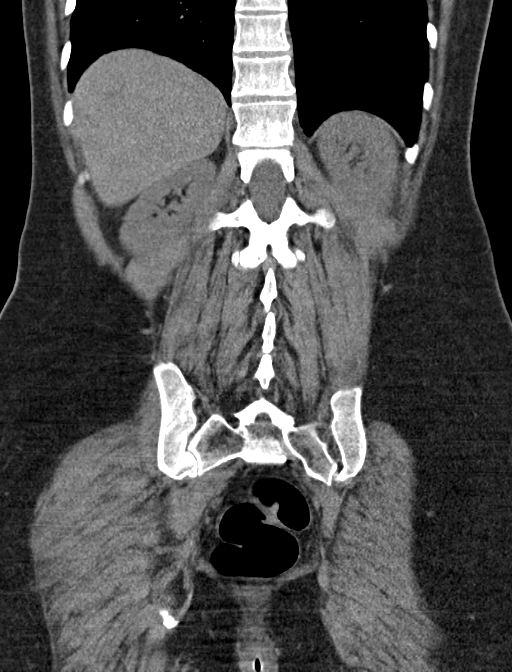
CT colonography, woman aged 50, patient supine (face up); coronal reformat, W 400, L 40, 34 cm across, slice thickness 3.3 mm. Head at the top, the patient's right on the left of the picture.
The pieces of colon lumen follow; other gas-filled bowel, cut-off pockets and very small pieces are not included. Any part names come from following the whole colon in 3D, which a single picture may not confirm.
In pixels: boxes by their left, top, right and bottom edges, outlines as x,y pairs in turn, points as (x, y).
2 separate pieces of colon lumen.
| Part | Side | Place | Width | Content |
| --- | --- | --- | --- | --- |
| rectum near the sigmoid colon | near the midline | (l=214, t=506, r=296, b=575) | 3.1 cm | filled with gas |
| upper rectum or lowest sigmoid colon | near the midline | outline (273,481,288,485,297,491,307,509,307,522,304,526,294,528,293,526,287,525,279,517,281,502,277,495,272,498,262,498,262,485,266,482) | 1.8 cm | gas only |